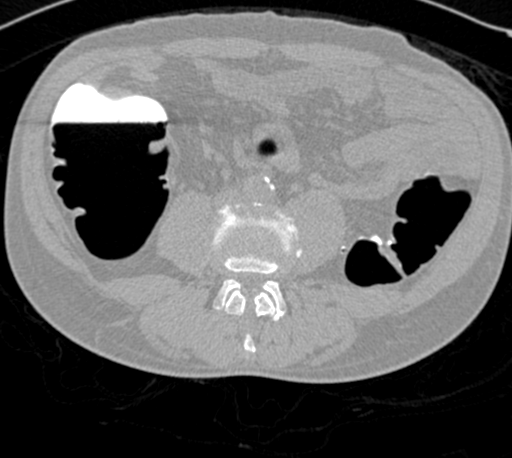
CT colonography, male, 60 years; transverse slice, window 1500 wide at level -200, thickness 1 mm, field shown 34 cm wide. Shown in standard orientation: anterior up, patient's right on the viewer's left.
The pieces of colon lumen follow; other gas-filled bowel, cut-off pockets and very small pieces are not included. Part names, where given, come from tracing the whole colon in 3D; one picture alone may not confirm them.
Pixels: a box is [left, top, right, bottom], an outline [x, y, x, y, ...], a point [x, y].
Patient prone (face down): fluid settles along the anterior wall.
The slice lies about 1 cm above the iliac crests. The open lumen of the colon shows in 3 places.
Cecum near the ascending colon, on the patient's right, at [53, 83, 167, 258]: 5.7 cm wide, about 20% fluid, contrast-tagged, about 780 HU, up to 28 mm deep, fluid at [53, 83, 164, 125]. Descending colon, on the patient's left, at outline [374, 236, 381, 240, 381, 244, 376, 244, 377, 252, 400, 278, 390, 282, 360, 285, 348, 278, 346, 261, 357, 242, 365, 241, 366, 238]: 2.5 cm wide, about 5% fluid, tagged (740 HU), up to 6 mm deep, fluid at [366, 236, 381, 244]. Descending colon, on the patient's left, at outline [430, 177, 437, 178, 443, 191, 462, 191, 470, 200, 442, 244, 433, 246, 432, 256, 408, 274, 390, 243, 390, 240, 394, 245, 397, 243, 395, 225, 408, 222, 397, 213, 397, 205, 415, 181]: 3.4 cm wide, gas only.